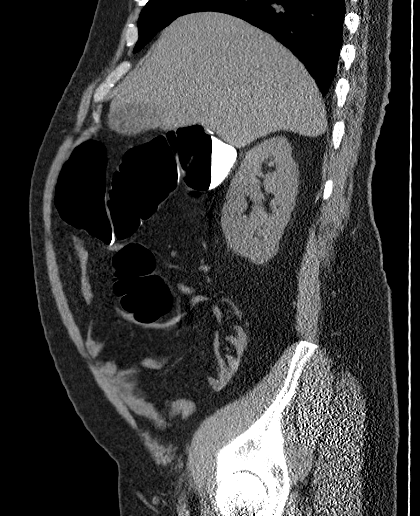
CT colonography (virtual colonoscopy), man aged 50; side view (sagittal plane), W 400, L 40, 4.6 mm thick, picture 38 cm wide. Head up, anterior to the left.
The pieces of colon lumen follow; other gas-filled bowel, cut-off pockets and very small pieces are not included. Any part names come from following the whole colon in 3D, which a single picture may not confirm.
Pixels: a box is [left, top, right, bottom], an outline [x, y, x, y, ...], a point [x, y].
Position: supine, as the fluid layers on the posterior side.
The plane lies 9 cm right of the midline. The open lumen of the colon shows in 7 places.
Transverse colon at [56, 142, 110, 242]: 4.3 cm wide, gas-filled; some tagged residue lies along the wall. Transverse colon near the right colic (hepatic) flexure at outline [159, 137, 163, 138, 174, 164, 175, 184, 148, 216, 137, 217, 138, 224, 129, 235, 119, 237, 109, 206, 115, 175, 122, 173, 120, 167, 130, 150]: 4.9 cm wide, gas, with bright residue at its wall. Cecum-ascending junction at [113, 244, 153, 275]: 2.7 cm wide, gas only. Cecum near the ascending colon at [115, 276, 170, 321]: 3.5 cm wide, no fluid. Right colic (hepatic) flexure at [167, 133, 174, 147]: 0.5 cm wide, no fluid. Right colic (hepatic) flexure at outline [189, 127, 200, 127, 202, 129, 202, 133, 199, 139, 187, 154, 182, 164, 178, 139, 179, 134, 177, 131, 179, 129, 185, 129]: 1.8 cm wide, gas-filled, no fluid. Right colic (hepatic) flexure at outline [206, 135, 213, 136, 234, 148, 236, 155, 227, 174, 214, 187, 194, 188, 186, 180, 193, 178, 191, 170, 201, 142]: 3.3 cm wide, fluid fills about 55%, contrast-tagged, about 1050 HU, up to 27 mm deep, fluid at [208, 137, 236, 188].